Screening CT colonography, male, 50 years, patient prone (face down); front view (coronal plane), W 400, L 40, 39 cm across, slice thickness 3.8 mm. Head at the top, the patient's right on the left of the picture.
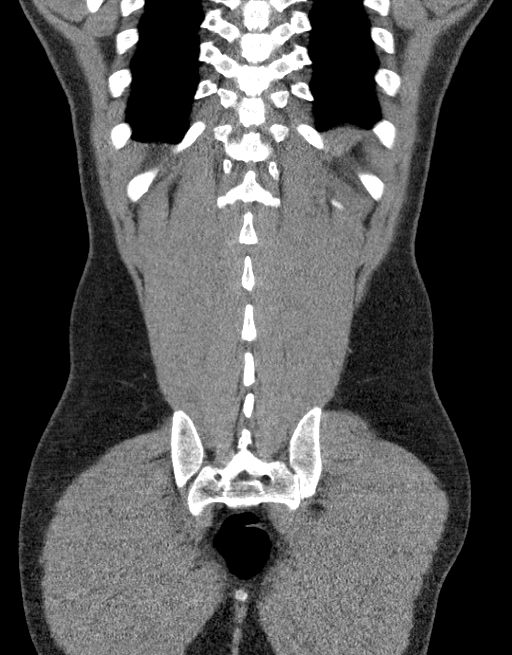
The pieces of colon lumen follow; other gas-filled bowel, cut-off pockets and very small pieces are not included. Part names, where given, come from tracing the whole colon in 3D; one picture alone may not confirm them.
In pixels: boxes by their left, top, right and bottom edges, outlines as x,y pairs in turn, points as (x, y).
The open lumen of the colon shows in one place.
Rectum, near the midline, at outline (242,517,252,518,252,521,239,522,238,526,241,529,251,528,262,532,266,544,264,558,249,574,243,574,242,571,236,570,218,544,219,536,228,522,234,521,236,518,241,520): 3.0 cm wide, gas only.